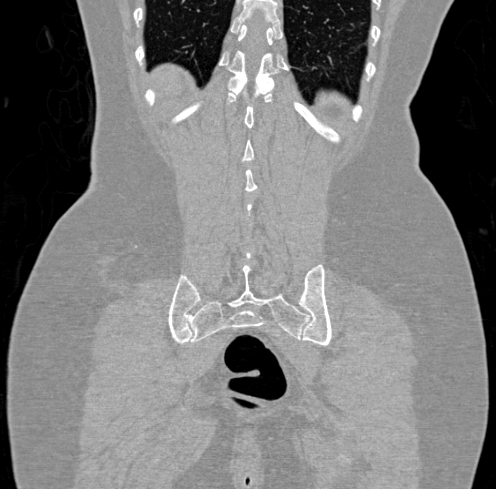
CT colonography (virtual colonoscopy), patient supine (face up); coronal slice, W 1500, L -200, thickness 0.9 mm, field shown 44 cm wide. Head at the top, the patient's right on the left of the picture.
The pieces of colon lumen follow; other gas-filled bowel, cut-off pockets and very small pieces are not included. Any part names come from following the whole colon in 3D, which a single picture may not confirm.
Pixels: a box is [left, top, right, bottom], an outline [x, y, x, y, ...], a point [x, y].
Colon lumen: 2 pieces.
1. Rectum near the sigmoid colon, near the midline: [225, 335, 285, 399]; 3.0 cm wide; no fluid.
2. Rectum, near the midline: [235, 399, 255, 407]; 0.5 cm wide; no fluid.